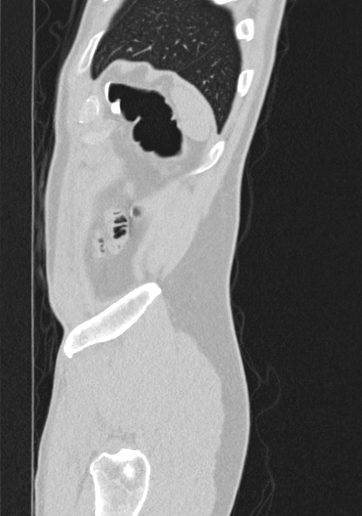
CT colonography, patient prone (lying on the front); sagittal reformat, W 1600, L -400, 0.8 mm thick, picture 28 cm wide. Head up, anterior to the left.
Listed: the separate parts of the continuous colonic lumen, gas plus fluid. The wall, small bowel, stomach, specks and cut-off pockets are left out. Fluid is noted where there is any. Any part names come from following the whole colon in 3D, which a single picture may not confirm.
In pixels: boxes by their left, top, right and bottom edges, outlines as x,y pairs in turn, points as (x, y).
The plane lies 12 cm left of the midline. Colon lumen: one piece.
Descending colon running into the left colic (splenic) flexure at outline (112,84,152,91,163,97,171,111,169,119,175,121,180,132,179,148,175,154,160,155,154,149,145,149,141,141,135,139,134,128,142,118,138,115,129,120,122,111,112,111,111,105,121,101,119,97,112,101,106,98,105,86): 2.8 cm wide, 5% of it is fluid, contrast-tagged, about 1080 HU, up to 9 mm deep, fluid at (l=105, t=85, r=109, b=98) and (l=111, t=102, r=121, b=113).